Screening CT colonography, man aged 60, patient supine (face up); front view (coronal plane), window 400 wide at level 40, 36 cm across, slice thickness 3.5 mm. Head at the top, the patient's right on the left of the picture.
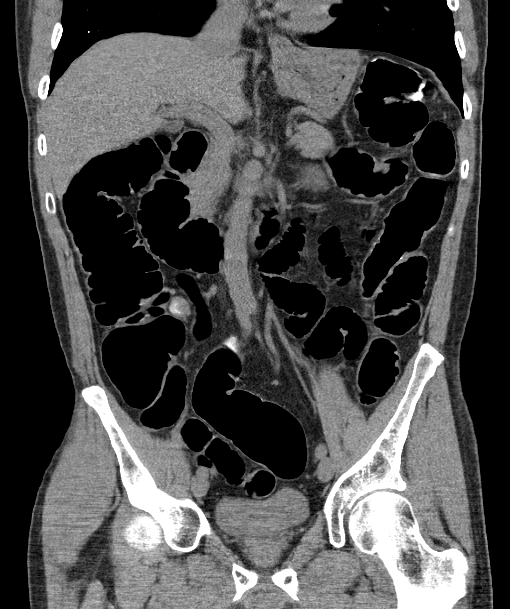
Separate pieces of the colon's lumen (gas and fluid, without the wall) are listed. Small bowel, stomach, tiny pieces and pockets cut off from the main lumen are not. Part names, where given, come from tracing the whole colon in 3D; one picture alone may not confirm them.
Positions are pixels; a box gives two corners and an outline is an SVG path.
7 separate pieces of colon lumen.
1. Stretch from the right colic (hepatic) flexure to the upper cecum or lowest ascending colon, on the patient's right: outline M148 139L160 160L143 184L135 188L128 180V191L111 194L95 189L94 195L105 198L107 203L112 200L120 208L116 219L129 216L131 227L121 234L134 232L130 248L142 247L157 265L142 274L158 272L161 287L140 296L131 312L104 324L97 316V308L108 306L109 302L91 296L94 287L90 277L95 273L84 266L85 253L68 223L64 200L75 178L93 160L131 147L143 149L142 143Z; 3.4 cm wide; no fluid.
2. Cecum, on the patient's right: outline M161 317L179 322L182 341L175 352L165 351L167 357L155 395L145 406H135L128 402L107 371L104 343L118 329L149 325Z; 4.2 cm wide; gas-filled, no fluid.
3. Sigmoid colon, across the midline: outline M229 339L236 343L230 355L237 368L236 372L225 373L232 385L224 394L230 397L235 391L246 392L262 404L279 407L297 422L305 455L303 467L295 476H280L255 460L196 411L193 396L198 375L216 349L224 347Z; 4.0 cm wide; under 5% fluid, tagged bright, near 400 HU, fluid at x1=225 y1=343 x2=236 y2=347.
4. Descending colon running into the splenic flexure, on the patient's left: x1=356 y1=60 x2=427 y2=144; 2.6 cm wide; almost all gas.
5. Sigmoid-descending junction, on the patient's left: x1=360 y1=340 x2=397 y2=395; 2.3 cm wide; no fluid.
6. Descending colon, on the patient's left: outline M419 180L444 184L436 219L429 227L420 230L416 246L403 249L375 286L366 288L365 264L377 246L383 243L386 221L394 208L407 199Z; 2.5 cm wide; gas only.
7. Descending colon, on the patient's left: x1=414 y1=123 x2=453 y2=171; 2.6 cm wide; gas only.